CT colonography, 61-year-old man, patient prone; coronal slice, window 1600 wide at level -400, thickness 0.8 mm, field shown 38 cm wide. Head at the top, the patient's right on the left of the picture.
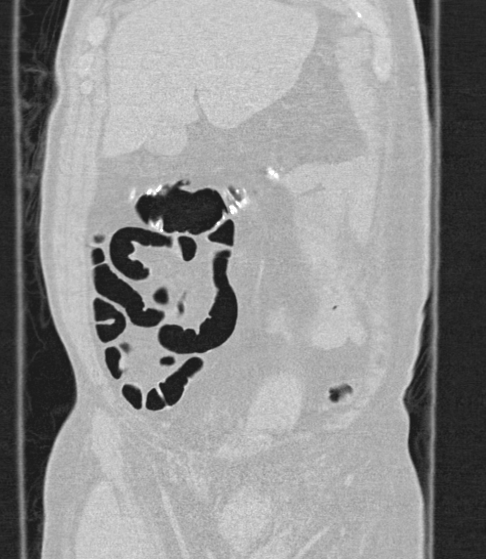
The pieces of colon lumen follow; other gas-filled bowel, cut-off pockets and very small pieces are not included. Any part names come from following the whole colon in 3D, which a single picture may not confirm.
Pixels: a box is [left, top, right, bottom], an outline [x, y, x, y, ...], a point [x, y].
One piece of colon lumen.
Transverse colon, on the patient's right, at [136, 181, 226, 233]: 3.1 cm wide, about 5% fluid, contrast-tagged, about 250 HU, fluid at [145, 187, 166, 197].